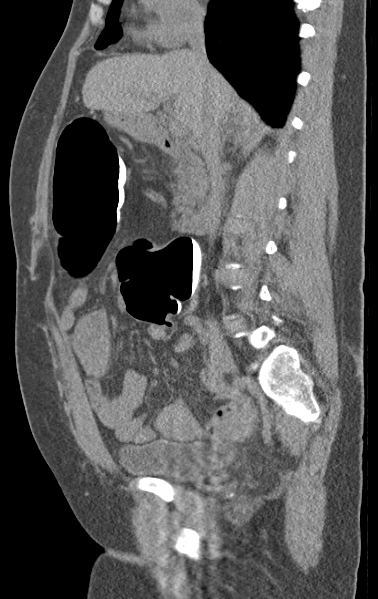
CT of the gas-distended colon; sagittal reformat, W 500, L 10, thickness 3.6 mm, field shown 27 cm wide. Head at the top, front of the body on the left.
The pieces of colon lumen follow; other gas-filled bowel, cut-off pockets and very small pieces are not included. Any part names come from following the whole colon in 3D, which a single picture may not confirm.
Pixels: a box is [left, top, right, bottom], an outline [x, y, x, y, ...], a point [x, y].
Patient supine (lying on the back): fluid settles along the posterior wall.
The plane lies 3 cm right of the midline. Colon lumen: 2 pieces.
1. Transverse colon: [54, 120, 125, 272]; 5.0 cm wide; fluid fills about 5%, tagged bright, near 1040 HU, up to 8 mm deep, fluid at [115, 159, 125, 215].
2. Cecum: [117, 239, 200, 322]; 3.3 cm wide; 5% of it is fluid, tagged bright, near 800 HU, up to 7 mm deep, fluid at [191, 240, 200, 290].